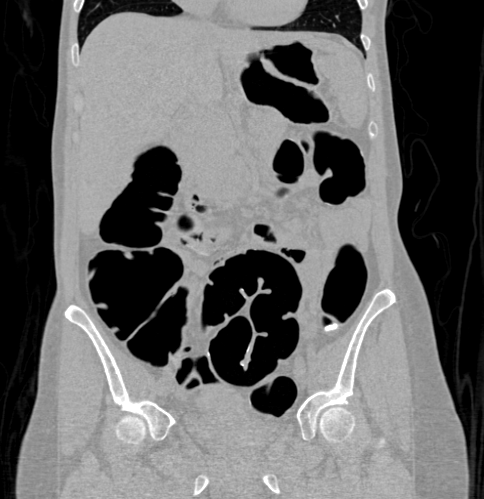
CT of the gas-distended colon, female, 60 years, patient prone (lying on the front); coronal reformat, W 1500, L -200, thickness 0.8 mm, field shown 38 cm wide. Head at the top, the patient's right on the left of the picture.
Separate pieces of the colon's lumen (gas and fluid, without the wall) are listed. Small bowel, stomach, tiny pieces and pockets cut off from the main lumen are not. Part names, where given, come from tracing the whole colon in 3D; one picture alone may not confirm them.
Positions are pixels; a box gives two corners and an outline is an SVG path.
9 separate pieces of colon lumen.
1. Cecum, on the patient's right: outline M157 248L177 255L182 273L148 317L120 339L116 335L120 329L109 327L98 312V308L107 309L108 305L93 300L89 284L96 268H89V263L103 251H120L131 260L133 251L152 255Z; 4.6 cm wide; filled with gas.
2. Transverse colon near the hepatic flexure, on the patient's right: outline M158 147L169 150L180 169L174 194L156 192L171 198L170 206L148 208L164 214L162 220L153 222L161 232L159 241L141 247L105 241L100 234L103 216L133 180L135 162Z; 3.6 cm wide; filled with gas.
3. Cecum, on the patient's right: outline M179 288L186 291L185 321L180 327L179 345L173 353L170 350L167 352V361L164 365H153L135 356L128 347V341L156 316L158 309L169 297H173Z; 2.8 cm wide; no fluid.
4. Transverse colon, on the patient's right: x1=179 y1=217 x2=190 y2=227; 0.7 cm wide; filled with gas.
5. Sigmoid colon, near the midline: x1=202 y1=250 x2=301 y2=385; 2.6 cm wide; gas, with bright residue at its wall.
6. Sigmoid colon, on the patient's left: outline M282 376L289 378L295 385L296 395L291 405L278 416L257 409L251 401L253 391L265 386L264 388L267 394L274 380Z; 2.1 cm wide; filled with gas.
7. Transverse colon, on the patient's left: x1=273 y1=140 x2=303 y2=182; 2.1 cm wide; no fluid.
8. Transverse colon, on the patient's left: x1=314 y1=132 x2=364 y2=203; 2.6 cm wide; filled with gas.
9. Descending colon near the sigmoid colon, on the patient's left: x1=322 y1=245 x2=366 y2=322; 3.0 cm wide; filled with gas.